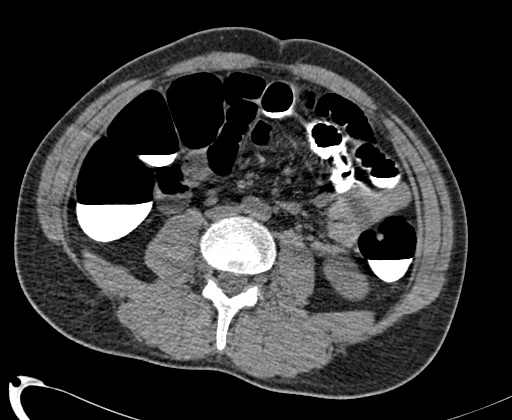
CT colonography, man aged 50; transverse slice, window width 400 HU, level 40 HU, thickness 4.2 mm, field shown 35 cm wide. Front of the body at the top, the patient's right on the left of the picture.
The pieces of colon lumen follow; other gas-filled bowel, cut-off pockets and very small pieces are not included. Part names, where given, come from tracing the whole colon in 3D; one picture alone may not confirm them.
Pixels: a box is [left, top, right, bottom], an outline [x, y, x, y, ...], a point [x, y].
Position: supine (lying on the back), as the fluid layers on the back side.
Level: about 1 cm above the iliac crests. The open lumen of the colon shows in 4 places.
1. Ascending colon, on the patient's right: [78, 139, 150, 240]; 4.5 cm wide; 40% of it is fluid, contrast-tagged, about 910 HU, up to 28 mm deep, fluid at [78, 200, 150, 240].
2. Transverse colon, on the patient's right: outline [150, 91, 160, 95, 176, 139, 173, 158, 163, 165, 151, 164, 141, 153, 109, 134, 109, 128, 116, 118, 133, 101]; 3.5 cm wide; fluid fills about 10%, contrast-tagged, about 2500 HU, up to 10 mm deep, fluid at [142, 152, 173, 165].
3. Transverse colon, on the patient's right: [169, 74, 222, 146]; 3.4 cm wide; gas-filled, no fluid.
4. Descending colon near the sigmoid colon, on the patient's left: [359, 220, 414, 280]; 2.4 cm wide; about 30% fluid, contrast-tagged, about 940 HU, up to 16 mm deep, fluid at [368, 257, 411, 280].